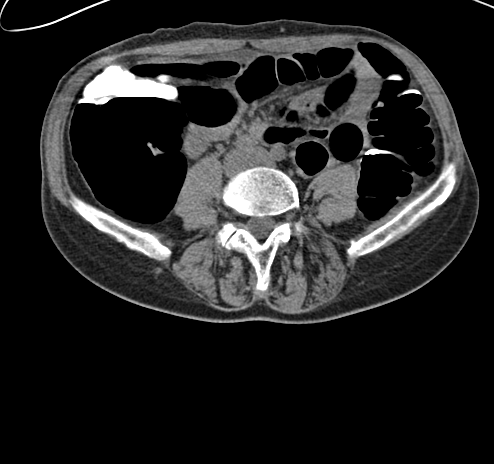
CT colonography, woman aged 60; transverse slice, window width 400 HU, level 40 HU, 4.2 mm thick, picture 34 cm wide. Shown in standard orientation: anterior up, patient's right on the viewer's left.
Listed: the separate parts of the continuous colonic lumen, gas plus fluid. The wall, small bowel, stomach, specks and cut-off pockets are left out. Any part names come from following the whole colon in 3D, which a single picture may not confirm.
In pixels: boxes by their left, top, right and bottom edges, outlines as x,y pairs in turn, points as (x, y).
Position: prone (lying on the front), as the fluid layers on the front side.
Level: about 1 cm below the iliac crests. 4 separate pieces of colon lumen.
1. Stretch from the ascending colon to the cecum, on the patient's right: (l=71, t=71, r=185, b=220); 5.2 cm wide; fluid fills about 15%, contrast-tagged, about 890 HU, up to 25 mm deep, fluid at (l=80, t=71, r=174, b=106).
2. Descending colon near the sigmoid colon, on the patient's left: outline (379,154,389,155,395,159,400,165,399,171,410,176,411,180,403,179,402,184,409,188,408,191,402,195,395,194,393,202,373,216,361,209,359,201,378,201,383,200,384,197,374,193,359,193,358,188,364,157); 2.6 cm wide; gas-filled; some tagged residue lies along the wall.
3. Transverse colon, on the patient's left: outline (394,83,399,88,393,98,398,100,406,95,418,95,420,102,411,109,413,112,421,110,428,118,419,128,429,130,430,141,409,151,383,147,377,144,377,140,388,135,369,131,369,124,380,120,377,116,372,117,372,112,386,106,387,102,383,97,388,87); 2.4 cm wide; gas, with bright residue at its wall.
4. Transverse colon, on the patient's left: (l=409, t=147, r=432, b=164); 0.9 cm wide; gas-filled, no fluid.